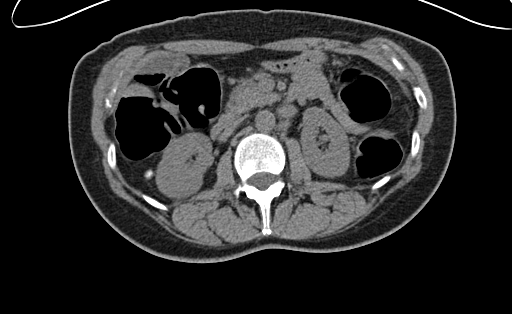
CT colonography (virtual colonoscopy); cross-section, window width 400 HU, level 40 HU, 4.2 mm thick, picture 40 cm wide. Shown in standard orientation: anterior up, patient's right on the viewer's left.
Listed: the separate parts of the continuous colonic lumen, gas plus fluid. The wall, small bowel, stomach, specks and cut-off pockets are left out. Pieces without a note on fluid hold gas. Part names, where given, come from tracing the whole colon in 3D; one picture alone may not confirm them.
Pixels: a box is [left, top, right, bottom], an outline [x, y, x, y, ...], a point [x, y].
Patient prone (face down): fluid settles along the front wall.
The slice lies about 9 cm above the top of the iliac crests. Colon lumen: 4 pieces.
1. Ascending colon near the right colic (hepatic) flexure, on the patient's right: outline [143, 84, 151, 89, 149, 106, 166, 113, 179, 130, 175, 131, 164, 116, 161, 128, 168, 138, 164, 146, 141, 157, 132, 157, 123, 150, 125, 146, 117, 137, 117, 111, 121, 100, 127, 95, 128, 88]; 3.4 cm wide; fluid fills about 10%, untagged (50 HU), up to 12 mm deep, fluid at [124, 84, 151, 99].
2. Right colic (hepatic) flexure, on the patient's right: outline [206, 69, 211, 70, 216, 76, 218, 109, 209, 115, 207, 104, 205, 102, 198, 103, 195, 106, 195, 111, 203, 122, 195, 124, 189, 121, 181, 104, 168, 99, 165, 94, 168, 91, 177, 98, 180, 92, 172, 85, 172, 81, 190, 70]; 2.6 cm wide.
3. Transverse colon, on the patient's left: [342, 80, 386, 119]; 2.8 cm wide.
4. Descending colon, on the patient's left: [358, 140, 401, 174]; 2.1 cm wide.